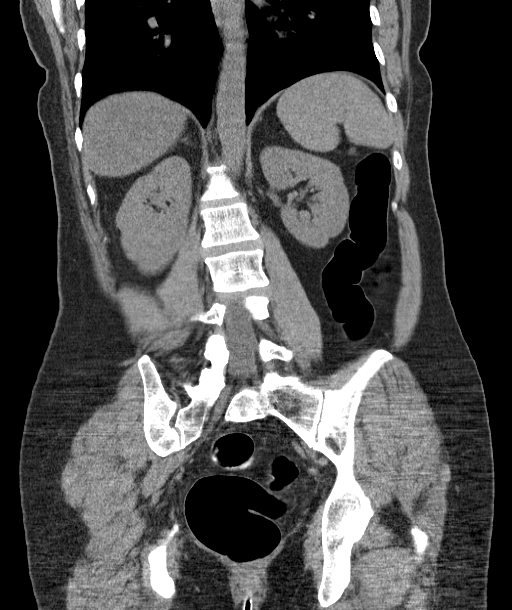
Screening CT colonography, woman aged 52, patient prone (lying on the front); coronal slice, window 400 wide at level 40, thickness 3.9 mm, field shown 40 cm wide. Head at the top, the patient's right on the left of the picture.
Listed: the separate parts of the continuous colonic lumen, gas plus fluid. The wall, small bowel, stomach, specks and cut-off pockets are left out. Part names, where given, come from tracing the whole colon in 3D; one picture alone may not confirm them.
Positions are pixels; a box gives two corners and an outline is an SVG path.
The open lumen of the colon shows in 4 places.
Rectum, across the midline, at x1=186 y1=477 x2=279 y2=560: 4.7 cm wide, filled with gas. Sigmoid colon, near the midline, at x1=219 y1=434 x2=252 y2=464: 2.1 cm wide, gas only. Sigmoid colon, on the patient's left, at x1=277 y1=461 x2=295 y2=478: 1.1 cm wide, gas-filled, no fluid. Descending colon near the left colic (splenic) flexure, on the patient's left, at outline M373 156L384 158L389 171L385 241L371 261L359 269L358 280L346 285L359 288L371 308L370 322L357 334L346 327L347 320L335 317L324 289L323 274L342 243L358 245L351 236L350 213L359 193L358 166Z: 2.8 cm wide, gas only.